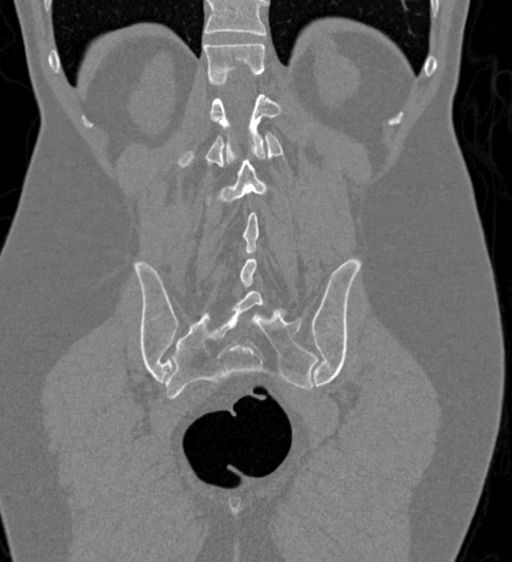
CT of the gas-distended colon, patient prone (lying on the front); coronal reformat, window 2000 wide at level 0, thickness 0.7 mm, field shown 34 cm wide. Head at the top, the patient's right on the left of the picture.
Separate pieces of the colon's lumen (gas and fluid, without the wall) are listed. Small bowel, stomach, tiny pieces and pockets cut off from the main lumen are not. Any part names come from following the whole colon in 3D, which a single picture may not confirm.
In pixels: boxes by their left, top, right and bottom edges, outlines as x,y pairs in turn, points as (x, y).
One piece of colon lumen.
1. Rectum near the sigmoid colon, near the midline: (l=183, t=388, r=290, b=487); 4.2 cm wide; no fluid.